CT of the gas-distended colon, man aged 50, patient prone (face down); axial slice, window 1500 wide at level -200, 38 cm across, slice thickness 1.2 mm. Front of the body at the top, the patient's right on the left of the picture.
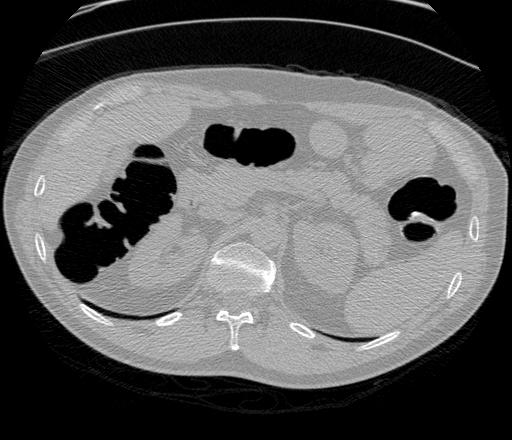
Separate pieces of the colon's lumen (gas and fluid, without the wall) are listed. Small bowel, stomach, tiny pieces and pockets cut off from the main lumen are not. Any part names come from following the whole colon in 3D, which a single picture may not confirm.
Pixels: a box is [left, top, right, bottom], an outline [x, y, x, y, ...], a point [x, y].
The slice lies about 14 cm above the iliac crests. Colon lumen: 5 pieces.
1. Transverse colon running into the hepatic flexure, on the patient's right: outline [133, 162, 170, 170, 176, 187, 174, 193, 168, 193, 171, 207, 159, 214, 134, 244, 124, 236, 121, 240, 126, 252, 107, 265, 97, 264, 97, 273, 91, 279, 71, 280, 60, 271, 55, 259, 66, 238, 61, 224, 63, 215, 72, 207, 87, 203, 92, 213, 83, 226, 95, 223, 98, 229, 110, 229, 113, 225, 100, 214, 98, 206, 106, 200, 121, 213, 127, 212, 124, 204, 111, 194, 120, 194, 113, 184, 117, 178, 127, 177, 126, 169]; 3.5 cm wide; gas-filled, no fluid.
2. Transverse colon, on the patient's right: [135, 145, 162, 157]; 0.8 cm wide; gas only.
3. Transverse colon, near the midline: [204, 124, 294, 166]; 2.6 cm wide; gas only.
4. Descending colon, on the patient's left: [388, 178, 455, 220]; 2.5 cm wide; gas, with bright residue at its wall.
5. Descending colon, on the patient's left: [404, 223, 433, 240]; 1.3 cm wide; filled with gas.
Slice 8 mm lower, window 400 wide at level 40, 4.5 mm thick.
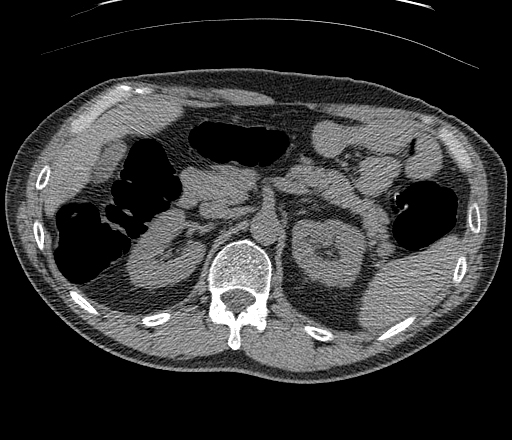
Colon lumen: 5 pieces.
1. Hepatic flexure, on the patient's right: outline [86, 205, 93, 206, 97, 210, 98, 224, 106, 224, 109, 230, 117, 232, 127, 239, 129, 245, 125, 251, 122, 238, 118, 234, 116, 241, 120, 254, 113, 258, 109, 254, 107, 264, 94, 275, 83, 281, 76, 281, 69, 278, 60, 269, 56, 253, 61, 248, 61, 231, 71, 221, 85, 212, 83, 209]; 3.7 cm wide; gas only.
2. Hepatic flexure, on the patient's right: [58, 207, 72, 220]; 0.4 cm wide; no fluid.
3. Transverse colon running into the hepatic flexure, on the patient's right: outline [144, 140, 154, 142, 162, 149, 173, 170, 171, 176, 177, 178, 180, 190, 171, 199, 162, 194, 161, 200, 167, 203, 165, 209, 141, 220, 140, 224, 145, 228, 136, 236, 131, 236, 122, 223, 109, 218, 108, 208, 112, 206, 128, 218, 136, 217, 129, 207, 117, 204, 115, 200, 126, 198, 114, 195, 112, 188, 116, 182, 134, 183, 121, 173, 133, 147]; 3.0 cm wide; filled with gas.
4. Transverse colon, near the midline: [199, 123, 285, 165]; 2.7 cm wide; filled with gas.
5. Descending colon, on the patient's left: [394, 183, 456, 248]; 2.9 cm wide; no fluid.
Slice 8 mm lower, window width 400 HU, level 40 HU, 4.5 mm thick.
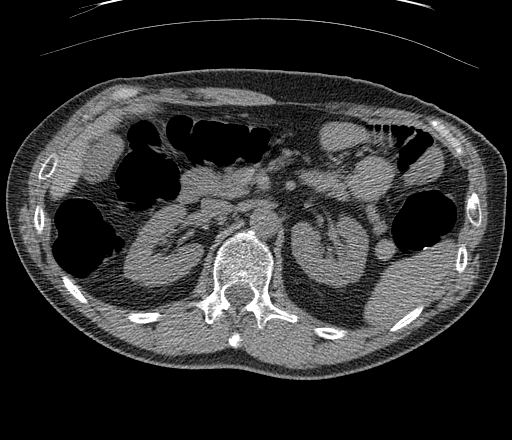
The open lumen of the colon shows in 5 places.
1. Hepatic flexure running into the ascending colon, on the patient's right: [54, 200, 99, 273]; 3.1 cm wide; gas-filled, no fluid.
2. Transverse colon, on the patient's right: outline [131, 144, 142, 145, 175, 165, 178, 177, 168, 176, 165, 179, 166, 182, 175, 182, 177, 185, 176, 193, 172, 197, 155, 195, 148, 201, 123, 197, 124, 191, 149, 193, 143, 186, 127, 185, 132, 181, 130, 176, 122, 182, 117, 179, 118, 170, 125, 158, 130, 154, 149, 153, 143, 148, 132, 147]; 2.6 cm wide; no fluid.
3. Transverse colon, on the patient's right: [129, 123, 157, 142]; 1.3 cm wide; gas only.
4. Transverse colon, near the midline: outline [180, 117, 191, 122, 185, 137, 187, 142, 192, 139, 196, 125, 200, 122, 241, 126, 246, 129, 249, 137, 253, 130, 264, 130, 268, 140, 255, 160, 244, 154, 229, 163, 216, 163, 204, 156, 193, 160, 170, 139, 167, 132, 170, 122]; 2.8 cm wide; gas-filled, no fluid.
5. Descending colon, on the patient's left: [393, 192, 454, 248]; 3.3 cm wide; no fluid.